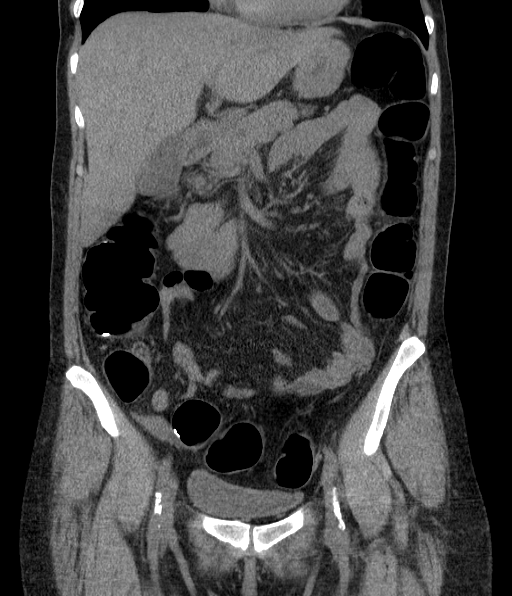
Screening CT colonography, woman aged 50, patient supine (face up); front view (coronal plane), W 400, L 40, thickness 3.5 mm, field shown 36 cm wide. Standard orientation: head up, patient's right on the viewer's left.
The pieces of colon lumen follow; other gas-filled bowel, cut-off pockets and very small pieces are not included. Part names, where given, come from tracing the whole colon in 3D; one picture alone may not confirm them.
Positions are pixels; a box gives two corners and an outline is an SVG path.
Colon lumen: 9 pieces.
1. Cecum near the ascending colon, on the patient's right: x1=83 y1=220 x2=157 y2=332; 3.9 cm wide; gas only.
2. Sigmoid colon, on the patient's right: x1=174 y1=402 x2=218 y2=443; 2.4 cm wide; filled with gas.
3. Sigmoid colon, near the midline: x1=208 y1=425 x2=260 y2=470; 2.6 cm wide; no fluid.
4. Sigmoid colon, on the patient's left: x1=278 y1=438 x2=310 y2=485; 1.9 cm wide; gas-filled, no fluid.
5. Splenic flexure, on the patient's left: x1=354 y1=34 x2=423 y2=97; 2.8 cm wide; gas only.
6. Descending colon, on the patient's left: x1=365 y1=274 x2=406 y2=315; 2.6 cm wide; filled with gas.
7. Descending colon, on the patient's left: x1=372 y1=225 x2=414 y2=270; 2.3 cm wide; gas-filled, no fluid.
8. Descending colon, on the patient's left: x1=381 y1=105 x2=427 y2=137; 2.1 cm wide; gas only.
9. Descending colon, on the patient's left: x1=386 y1=142 x2=414 y2=214; 1.9 cm wide; no fluid.